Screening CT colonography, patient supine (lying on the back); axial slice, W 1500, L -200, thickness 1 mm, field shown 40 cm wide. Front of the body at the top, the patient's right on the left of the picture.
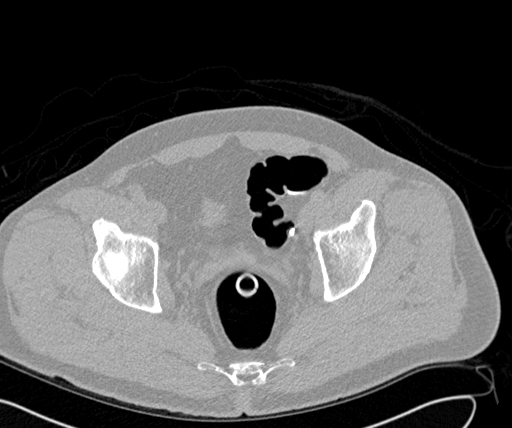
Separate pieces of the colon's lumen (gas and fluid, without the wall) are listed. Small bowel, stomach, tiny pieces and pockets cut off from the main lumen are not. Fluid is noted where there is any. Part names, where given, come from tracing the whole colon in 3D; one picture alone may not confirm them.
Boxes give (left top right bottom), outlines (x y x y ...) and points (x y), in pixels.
Level: about 12 cm below the top of the iliac crests. Colon lumen: 2 pieces.
1. Rectum, near the midline: (217 273 275 347); 3.7 cm wide; gas-filled; some tagged residue lies along the wall.
2. Sigmoid colon, near the midline: outline (274 156 287 160 297 156 317 158 326 168 320 180 307 189 293 190 285 184 281 186 282 193 269 187 264 189 274 199 269 200 267 206 277 205 282 211 282 216 271 221 272 225 276 227 288 222 293 225 285 230 286 237 279 246 268 245 253 229 254 218 261 217 262 212 251 208 251 195 247 192 251 169 258 163 266 167 266 160); 2.6 cm wide; gas-filled; some tagged residue lies along the wall.